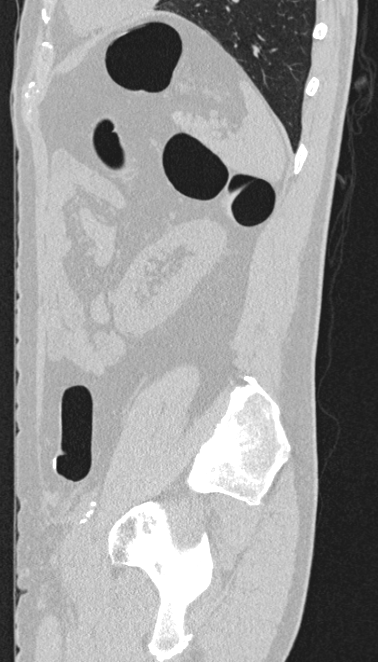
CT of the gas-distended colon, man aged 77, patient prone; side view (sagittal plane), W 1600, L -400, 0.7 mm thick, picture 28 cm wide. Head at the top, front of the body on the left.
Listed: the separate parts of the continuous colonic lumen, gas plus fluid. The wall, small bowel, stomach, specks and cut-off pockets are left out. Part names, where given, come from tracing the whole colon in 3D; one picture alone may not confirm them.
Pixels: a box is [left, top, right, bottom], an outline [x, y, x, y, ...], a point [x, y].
The plane lies 7 cm left of the midline. Colon lumen: 5 pieces.
1. Colon: [57, 386, 91, 480]; 2.2 cm wide; gas-filled; some tagged residue lies along the wall.
2. Colon: [94, 120, 122, 167]; 1.8 cm wide; no fluid.
3. Colon: [106, 23, 181, 91]; 4.5 cm wide; gas-filled, no fluid.
4. Colon: [163, 134, 227, 198]; 3.7 cm wide; gas only.
5. Colon: [229, 175, 274, 225]; 2.7 cm wide; gas-filled, no fluid.